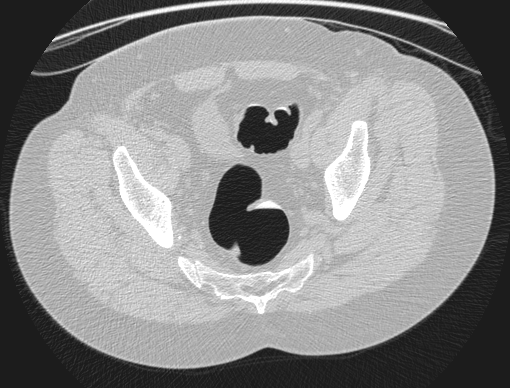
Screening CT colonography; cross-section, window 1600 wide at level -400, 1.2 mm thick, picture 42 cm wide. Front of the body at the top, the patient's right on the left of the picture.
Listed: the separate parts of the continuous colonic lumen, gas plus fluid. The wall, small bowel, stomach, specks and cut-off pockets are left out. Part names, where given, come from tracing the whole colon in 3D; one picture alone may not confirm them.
In pixels: boxes by their left, top, right and bottom edges, outlines as x,y pairs in turn, points as (x, y).
Patient prone: fluid settles along the anterior wall.
Height: about 11 cm below the top of the iliac crests. The open lumen of the colon shows in 2 places.
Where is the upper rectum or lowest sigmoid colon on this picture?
Near the midline, outline (236,165,251,168,260,179,260,195,245,210,256,210,259,204,270,201,280,207,287,220,284,244,263,263,243,262,236,240,227,248,210,231,209,217,219,183), 4.0 cm wide, a little fluid, tagged bright, near 400 HU, up to 7 mm deep, fluid at (l=257, t=201, r=280, b=209).
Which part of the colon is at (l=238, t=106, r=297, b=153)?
Sigmoid colon, 2.3 cm wide, gas, with bright residue at its wall.
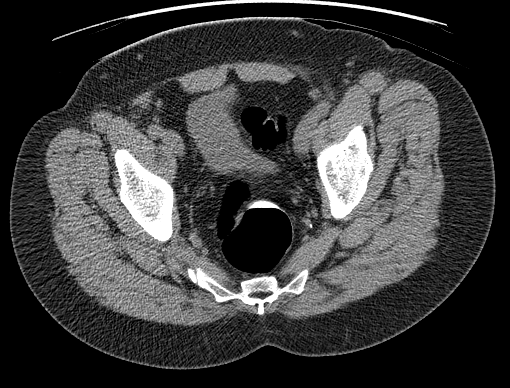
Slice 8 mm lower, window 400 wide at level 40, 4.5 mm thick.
Colon lumen: 2 pieces.
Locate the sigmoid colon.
Near the midline, outline (251,109,259,109,263,112,264,117,260,122,260,127,264,127,269,121,272,123,274,134,273,135,275,139,272,141,270,146,267,143,263,146,261,142,257,142,255,140,261,134,250,129,246,124,244,116,246,112), 1.4 cm wide, filled with gas.
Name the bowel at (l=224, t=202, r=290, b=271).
Rectum near the sigmoid colon, 4.1 cm wide, fluid fills about 5%, contrast-tagged, about 360 HU, up to 7 mm deep, fluid at (l=251, t=202, r=277, b=209).
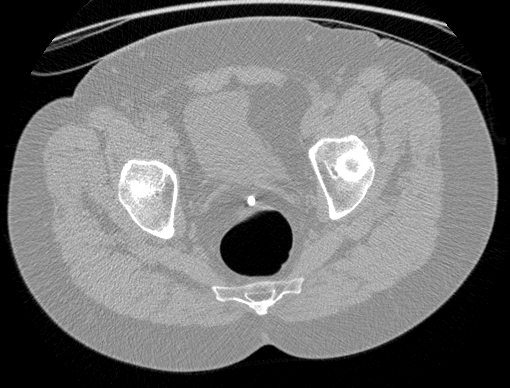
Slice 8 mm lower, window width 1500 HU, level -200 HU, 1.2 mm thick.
One piece of colon lumen.
1. Rectum, near the midline: (l=220, t=212, r=291, b=275); 4.6 cm wide; filled with gas.